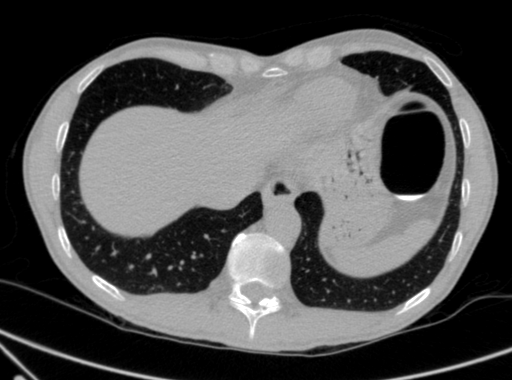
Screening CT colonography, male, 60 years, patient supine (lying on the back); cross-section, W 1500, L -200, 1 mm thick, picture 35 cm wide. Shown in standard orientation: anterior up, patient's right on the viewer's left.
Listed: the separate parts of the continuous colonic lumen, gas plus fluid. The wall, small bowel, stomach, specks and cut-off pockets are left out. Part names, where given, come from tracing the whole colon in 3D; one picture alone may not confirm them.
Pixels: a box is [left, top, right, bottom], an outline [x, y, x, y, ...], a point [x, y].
The slice lies about 20 cm above the top of the iliac crests. The open lumen of the colon shows in one place.
1. Splenic flexure, on the patient's left: [381, 112, 443, 199]; 4.2 cm wide; 5% of it is fluid, tagged (570 HU), up to 5 mm deep, fluid at [397, 193, 423, 199].